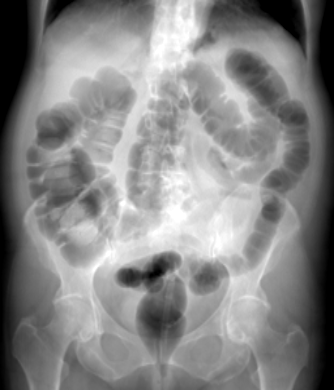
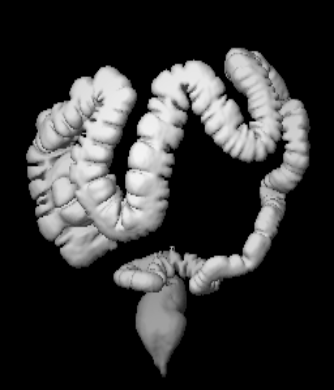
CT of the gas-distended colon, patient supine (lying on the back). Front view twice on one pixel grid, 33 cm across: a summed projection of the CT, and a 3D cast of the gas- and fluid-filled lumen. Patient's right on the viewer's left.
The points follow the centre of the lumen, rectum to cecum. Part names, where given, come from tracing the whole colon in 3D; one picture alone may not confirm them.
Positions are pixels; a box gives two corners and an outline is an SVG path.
Rectum: (x=164, y=367) -> (x=155, y=332) -> (x=151, y=313) -> (x=165, y=310).
Upper rectum or lowest sigmoid colon: (x=165, y=310) -> (x=160, y=281) -> (x=165, y=262).
Sigmoid colon: (x=165, y=262) -> (x=160, y=265) -> (x=127, y=274) -> (x=130, y=279) -> (x=140, y=280) -> (x=153, y=278) -> (x=172, y=265) -> (x=203, y=272) -> (x=207, y=285) -> (x=215, y=270) -> (x=251, y=260) -> (x=255, y=250).
Junction of the sigmoid and descending colon: (x=255, y=250) -> (x=269, y=215) -> (x=269, y=200) -> (x=270, y=183).
Descending colon: (x=270, y=183) -> (x=295, y=164) -> (x=297, y=127) -> (x=286, y=114) -> (x=264, y=85) -> (x=259, y=78).
Left colic (splenic) flexure: (x=259, y=78) -> (x=238, y=64) -> (x=257, y=89).
Transverse colon: (x=257, y=89) -> (x=266, y=127) -> (x=243, y=146) -> (x=220, y=118) -> (x=201, y=83) -> (x=171, y=94) -> (x=160, y=130) -> (x=151, y=167) -> (x=147, y=204) -> (x=121, y=224) -> (x=99, y=193) -> (x=92, y=156) -> (x=110, y=121).
Hepatic flexure: (x=110, y=121) -> (x=109, y=93) -> (x=79, y=114).
Ascending colon: (x=79, y=114) -> (x=54, y=133) -> (x=51, y=164) -> (x=62, y=198).
Cecum-ascending junction: (x=62, y=198) -> (x=79, y=231).
Cecum: (x=79, y=231) -> (x=82, y=244) -> (x=81, y=235).
Centerline length 172 cm. Gas 1,270 mL, fluid 80 mL. Most fluid lies in the ascending colon (30 mL). The lumen is widest in the ascending colon (3.4 cm). Above the iliac crests, the splenic flexure rises 12 cm and the hepatic flexure 9 cm. The transverse colon dips 4 cm below the iliac crests.